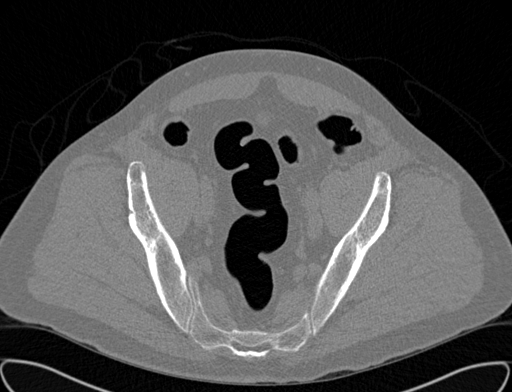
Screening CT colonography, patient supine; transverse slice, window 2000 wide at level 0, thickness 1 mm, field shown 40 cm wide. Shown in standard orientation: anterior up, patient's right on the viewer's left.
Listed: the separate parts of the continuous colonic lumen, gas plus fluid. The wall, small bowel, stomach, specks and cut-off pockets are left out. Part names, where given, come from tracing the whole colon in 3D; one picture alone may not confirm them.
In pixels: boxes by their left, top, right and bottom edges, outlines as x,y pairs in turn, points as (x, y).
Height: about 10 cm below the iliac crests. The open lumen of the colon shows in 4 places.
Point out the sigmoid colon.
On the patient's right, (l=164, t=122, r=187, b=145), 1.6 cm wide, filled with gas; sigmoid colon near the rectum, near the midline, outline (237,122,246,122,251,127,251,132,239,140,241,147,258,139,269,145,278,171,262,184,276,186,287,218,283,242,271,251,261,250,257,254,269,268,272,285,269,299,258,309,249,304,226,259,225,247,233,224,245,215,259,218,267,212,264,208,245,207,234,193,232,178,248,169,249,163,245,161,228,169,217,159,216,136), 3.0 cm wide, no fluid; on the patient's left, (l=279, t=137, r=296, b=162), 1.1 cm wide, gas only; on the patient's left, outline (332,116,339,116,349,119,351,121,349,130,352,131,354,129,356,132,358,132,360,135,360,140,352,144,343,144,340,147,341,150,337,152,334,148,337,145,335,141,332,138,327,137,319,128,318,124,319,122), 1.9 cm wide, no fluid.